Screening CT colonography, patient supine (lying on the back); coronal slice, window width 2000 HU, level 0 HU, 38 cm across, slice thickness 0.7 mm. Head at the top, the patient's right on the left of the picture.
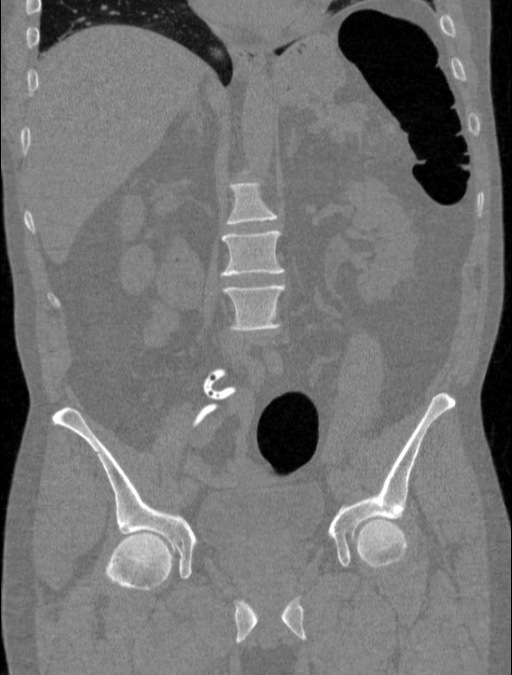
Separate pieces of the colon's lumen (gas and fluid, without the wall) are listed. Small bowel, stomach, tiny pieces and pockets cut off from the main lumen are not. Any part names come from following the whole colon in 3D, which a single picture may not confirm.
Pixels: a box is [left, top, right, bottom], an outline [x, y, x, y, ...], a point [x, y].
Colon lumen: 2 pieces.
1. Sigmoid colon, on the patient's left: [258, 393, 317, 473]; 4.4 cm wide; no fluid.
2. Descending colon running into the left colic (splenic) flexure, on the patient's left: outline [366, 10, 417, 26, 435, 48, 434, 67, 444, 76, 453, 98, 449, 108, 454, 110, 460, 126, 454, 136, 463, 139, 466, 148, 462, 154, 468, 157, 467, 163, 456, 165, 469, 173, 464, 193, 450, 204, 434, 199, 415, 177, 413, 168, 424, 165, 427, 159, 418, 158, 409, 132, 339, 45, 339, 31, 346, 18]; 5.5 cm wide; filled with gas.